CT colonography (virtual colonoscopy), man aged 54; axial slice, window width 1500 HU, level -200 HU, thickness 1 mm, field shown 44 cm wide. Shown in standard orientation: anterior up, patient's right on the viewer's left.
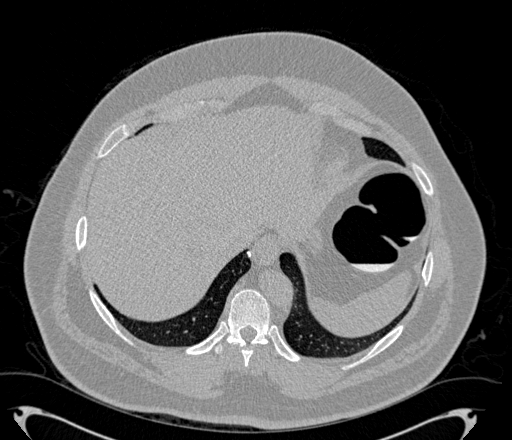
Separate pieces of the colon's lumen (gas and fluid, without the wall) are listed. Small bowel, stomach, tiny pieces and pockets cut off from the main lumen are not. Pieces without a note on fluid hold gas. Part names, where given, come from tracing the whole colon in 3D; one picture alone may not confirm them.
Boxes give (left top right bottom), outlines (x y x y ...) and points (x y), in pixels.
Position: supine, as the fluid layers on the back side.
The slice lies about 20 cm above the iliac crests. One piece of colon lumen.
| Part | Side | Place | Width | Content |
| --- | --- | --- | --- | --- |
| left colic (splenic) flexure | on the patient's left | outline (393 173 407 176 417 188 424 223 417 234 403 235 401 238 408 242 401 246 389 236 380 235 396 251 391 266 377 271 355 267 337 249 334 227 353 206 376 214 372 203 360 200 360 191 371 179) | 4.0 cm | 5% of it is fluid, tagged (380 HU), up to 9 mm deep, fluid at (352 262 392 271) |